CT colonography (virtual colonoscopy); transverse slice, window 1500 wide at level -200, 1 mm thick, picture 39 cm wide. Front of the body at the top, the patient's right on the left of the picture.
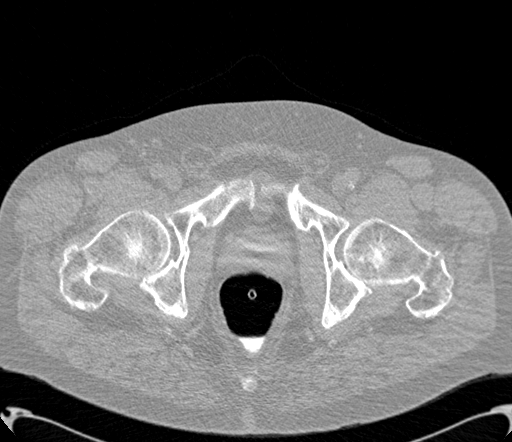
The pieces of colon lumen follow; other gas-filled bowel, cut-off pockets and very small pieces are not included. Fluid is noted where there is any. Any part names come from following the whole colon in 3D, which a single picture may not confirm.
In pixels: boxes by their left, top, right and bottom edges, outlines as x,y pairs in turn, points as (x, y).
Patient supine (face up): fluid settles along the posterior wall.
Height: about 16 cm below the iliac crests. The open lumen of the colon shows in one place.
1. Rectum, near the midline: (l=220, t=274, r=281, b=352); 4.0 cm wide; 10% of it is fluid, tagged (640 HU), up to 14 mm deep, fluid at (l=236, t=334, r=264, b=352).